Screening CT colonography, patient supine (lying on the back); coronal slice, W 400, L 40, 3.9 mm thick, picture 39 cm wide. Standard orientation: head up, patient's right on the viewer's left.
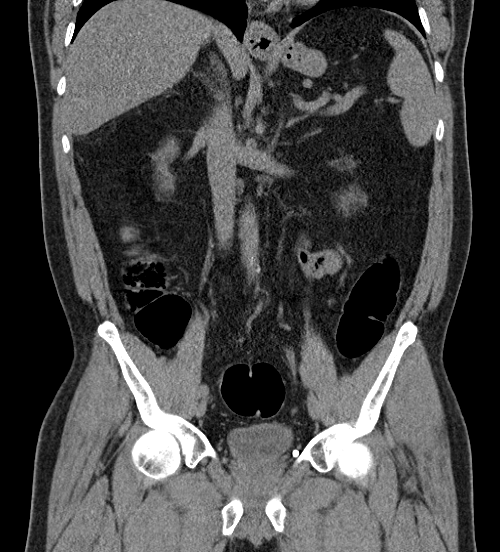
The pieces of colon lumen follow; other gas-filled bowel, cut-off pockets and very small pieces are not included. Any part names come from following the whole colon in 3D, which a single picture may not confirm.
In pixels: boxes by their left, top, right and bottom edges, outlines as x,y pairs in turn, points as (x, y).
The open lumen of the colon shows in 6 places.
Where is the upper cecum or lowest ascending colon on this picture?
Ascending colon near the cecum, on the patient's right, (l=121, t=228, r=135, b=238), 0.8 cm wide, fluid-filled, almost no gas, not tagged, about 60 HU; on the patient's right, (l=124, t=257, r=162, b=286), 1.8 cm wide, part gas, part fluid.
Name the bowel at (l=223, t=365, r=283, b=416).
Upper rectum or lowest sigmoid colon, 2.7 cm wide, filled with gas.
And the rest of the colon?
Cecum, on the patient's right, (l=132, t=291, r=157, b=304), 0.5 cm wide, no fluid.
Cecum, on the patient's right, (l=136, t=296, r=189, b=345), 3.2 cm wide, filled with gas.
Sigmoid-descending junction, on the patient's left, outline (377,264,396,274,394,303,383,319,370,312,361,316,381,324,381,333,365,350,354,354,345,353,337,338,340,324,345,315,355,314,346,311,345,306,352,301,352,293,363,275), 3.1 cm wide, filled with gas.